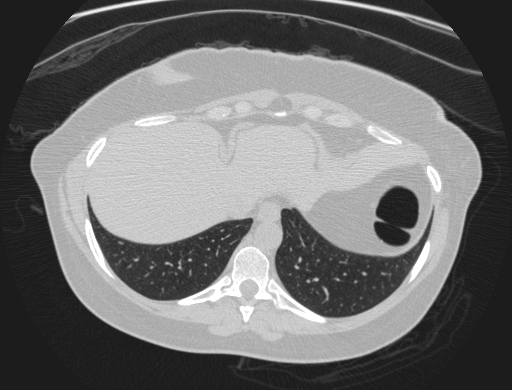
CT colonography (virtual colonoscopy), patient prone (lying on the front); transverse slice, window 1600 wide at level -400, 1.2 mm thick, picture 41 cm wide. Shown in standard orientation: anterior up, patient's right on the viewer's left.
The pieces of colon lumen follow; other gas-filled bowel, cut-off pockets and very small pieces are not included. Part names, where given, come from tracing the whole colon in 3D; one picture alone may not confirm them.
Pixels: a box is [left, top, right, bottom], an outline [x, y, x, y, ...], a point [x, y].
The slice lies about 22 cm above the iliac crests. Colon lumen: one piece.
1. Splenic flexure, on the patient's left: [375, 188, 417, 244]; 3.0 cm wide; gas only.